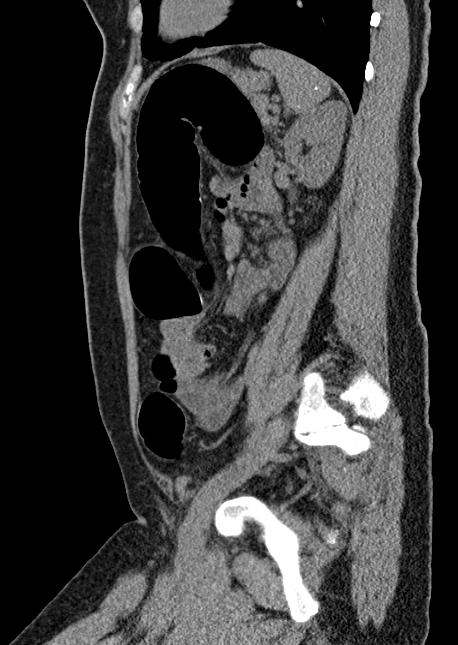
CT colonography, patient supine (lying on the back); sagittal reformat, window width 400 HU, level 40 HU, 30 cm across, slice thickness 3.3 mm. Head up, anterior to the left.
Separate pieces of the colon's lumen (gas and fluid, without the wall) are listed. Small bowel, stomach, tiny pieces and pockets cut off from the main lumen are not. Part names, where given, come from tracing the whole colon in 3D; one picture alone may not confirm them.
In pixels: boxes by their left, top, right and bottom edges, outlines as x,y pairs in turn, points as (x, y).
The plane lies 5 cm left of the midline. 3 separate pieces of colon lumen.
1. Transverse colon: (l=130, t=249, r=199, b=317); 3.6 cm wide; no fluid.
2. Left colic (splenic) flexure running into the transverse colon: outline (186,66,209,68,229,80,255,115,261,137,258,148,248,158,225,160,206,142,201,123,195,124,187,116,177,117,192,130,189,142,198,160,198,215,195,242,189,246,171,242,156,224,141,188,138,144,141,115,152,86,166,74); 3.9 cm wide; filled with gas.
3. Sigmoid colon: (l=140, t=394, r=183, b=454); 2.5 cm wide; gas only.